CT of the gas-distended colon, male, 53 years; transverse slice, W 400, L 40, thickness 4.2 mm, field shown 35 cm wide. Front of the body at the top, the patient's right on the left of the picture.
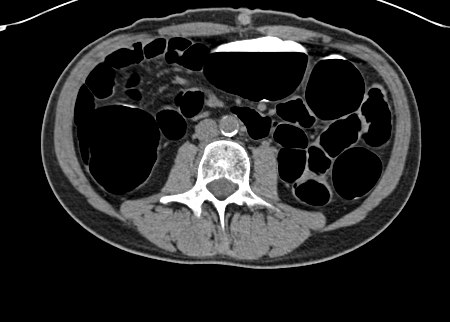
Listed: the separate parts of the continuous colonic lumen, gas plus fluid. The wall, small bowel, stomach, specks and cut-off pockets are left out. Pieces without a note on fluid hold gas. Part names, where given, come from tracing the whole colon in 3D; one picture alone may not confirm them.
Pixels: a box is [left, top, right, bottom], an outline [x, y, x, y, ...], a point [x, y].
The fluid lies against the anterior wall of the bowel, so the patient is prone (lying on the front).
Height: about 5 cm above the top of the iliac crests. The open lumen of the colon shows in 4 places.
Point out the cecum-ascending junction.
On the patient's right, [79, 107, 157, 186], 4.7 cm wide.
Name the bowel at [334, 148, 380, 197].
Descending colon, 3.4 cm wide.
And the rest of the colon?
Transverse colon, on the patient's left, [206, 36, 306, 99], 4.8 cm wide, fluid fills about 20%, contrast-tagged, about 580 HU, up to 16 mm deep, fluid at [216, 36, 306, 55].
Transverse colon, on the patient's left, [307, 60, 363, 118], 4.2 cm wide, gas-filled; some tagged residue lies along the wall.